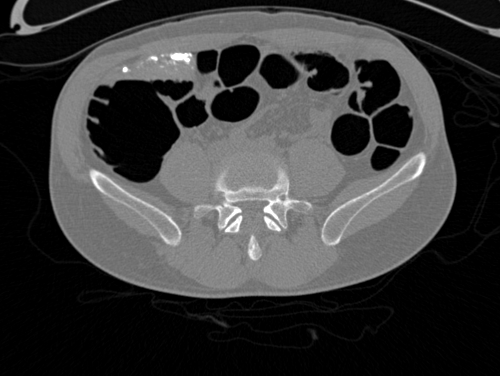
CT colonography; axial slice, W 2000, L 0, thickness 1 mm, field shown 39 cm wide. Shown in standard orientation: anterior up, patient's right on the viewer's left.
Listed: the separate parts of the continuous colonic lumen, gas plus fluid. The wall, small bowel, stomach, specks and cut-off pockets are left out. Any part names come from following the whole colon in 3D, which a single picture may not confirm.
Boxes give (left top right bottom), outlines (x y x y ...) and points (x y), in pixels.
Patient prone (face down): fluid settles along the front wall.
The slice lies about 2 cm below the iliac crests. The open lumen of the colon shows in 3 places.
| Part | Side | Place | Width | Content |
| --- | --- | --- | --- | --- |
| cecum near the ascending colon | on the patient's right | outline (178 53 186 53 193 60 191 88 177 99 155 91 168 108 178 136 161 156 154 176 146 181 129 179 114 170 117 164 106 162 104 151 92 141 87 120 97 125 100 121 89 114 90 102 109 104 108 98 94 93 100 86 111 88 119 68 130 61) | 5.8 cm | fluid fills about 20%, about 130 HU, up to 27 mm deep, fluid at (111 53 193 87) |
| descending colon near the sigmoid colon | on the patient's left | (371 146 398 169) | 1.5 cm | filled with gas |
| junction of the sigmoid and descending colon | on the patient's left | (373 104 411 146) | 2.8 cm | gas-filled, no fluid |